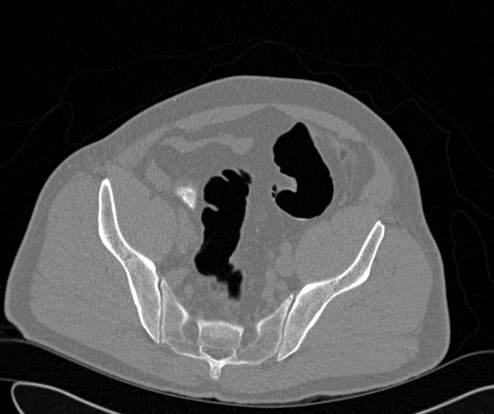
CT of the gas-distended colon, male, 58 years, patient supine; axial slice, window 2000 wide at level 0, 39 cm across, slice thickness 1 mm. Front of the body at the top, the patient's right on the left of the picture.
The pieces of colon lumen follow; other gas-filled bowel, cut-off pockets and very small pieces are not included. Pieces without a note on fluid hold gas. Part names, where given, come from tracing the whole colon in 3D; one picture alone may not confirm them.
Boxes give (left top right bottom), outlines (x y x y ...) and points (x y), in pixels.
Height: about 9 cm below the iliac crests. Colon lumen: 2 pieces.
1. Rectosigmoid region: outline (225 170 241 177 242 172 249 178 245 183 247 194 238 239 227 261 231 272 238 272 241 278 236 295 231 294 227 280 199 271 195 261 204 243 203 211 205 208 215 212 219 210 205 200 204 190 214 177 229 182 222 172); 2.6 cm wide.
2. Sigmoid colon, on the patient's left: (274 123 332 217); 3.1 cm wide.